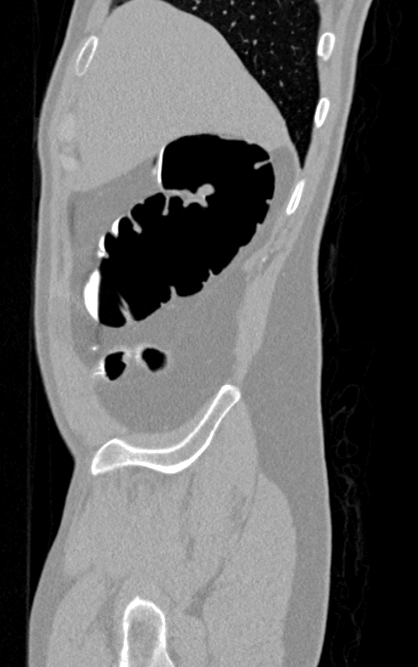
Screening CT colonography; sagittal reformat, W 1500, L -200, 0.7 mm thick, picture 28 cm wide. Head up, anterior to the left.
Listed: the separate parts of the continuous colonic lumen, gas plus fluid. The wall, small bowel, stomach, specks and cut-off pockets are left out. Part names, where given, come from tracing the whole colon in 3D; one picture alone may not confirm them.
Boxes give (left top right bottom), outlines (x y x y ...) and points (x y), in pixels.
Patient prone: fluid settles along the anterior wall.
The plane lies 10 cm right of the midline. Colon lumen: one piece.
| Part | Place | Width | Content |
| --- | --- | --- | --- |
| right colic (hepatic) flexure running into the ascending colon | outline (196 135 243 141 267 154 252 165 257 170 270 163 272 169 263 220 217 274 207 270 198 291 180 295 170 285 166 302 139 320 119 294 124 322 107 325 91 314 84 298 91 277 110 257 99 253 100 239 107 233 117 238 123 217 141 233 131 211 157 193 164 197 163 216 172 197 184 208 208 207 206 197 215 192 210 182 193 192 166 189 162 181 165 148) | 4.7 cm | a little fluid, tagged bright, near 880 HU, up to 12 mm deep, fluid at (99 237 107 253) and (84 271 101 319) |